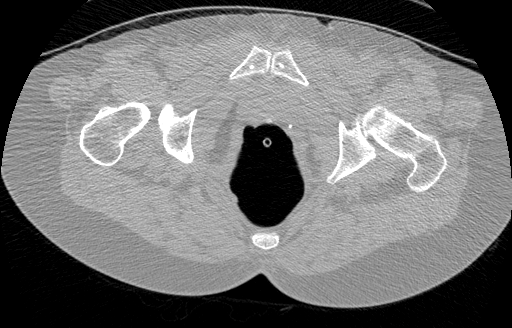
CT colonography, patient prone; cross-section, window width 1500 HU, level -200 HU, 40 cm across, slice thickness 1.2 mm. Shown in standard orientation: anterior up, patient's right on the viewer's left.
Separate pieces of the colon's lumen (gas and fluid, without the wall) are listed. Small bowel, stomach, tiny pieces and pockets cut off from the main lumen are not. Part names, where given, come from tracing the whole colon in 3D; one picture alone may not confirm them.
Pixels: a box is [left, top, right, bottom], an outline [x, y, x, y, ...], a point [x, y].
Height: about 14 cm below the iliac crests. The open lumen of the colon shows in one place.
| Part | Side | Place | Width | Content |
| --- | --- | --- | --- | --- |
| rectum | near the midline | [230, 125, 303, 226] | 5.1 cm | no fluid |